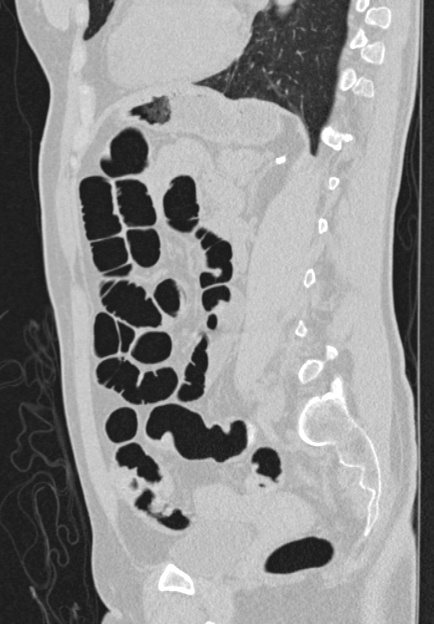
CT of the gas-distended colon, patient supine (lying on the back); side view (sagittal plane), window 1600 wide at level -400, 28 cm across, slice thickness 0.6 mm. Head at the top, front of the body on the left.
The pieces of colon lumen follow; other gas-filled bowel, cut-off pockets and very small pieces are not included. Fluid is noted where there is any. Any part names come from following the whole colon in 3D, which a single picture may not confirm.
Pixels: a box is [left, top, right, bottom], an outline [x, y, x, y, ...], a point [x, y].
The plane lies 3 cm left of the midline. Colon lumen: 3 pieces.
1. Colonic loop: [101, 130, 147, 176]; 2.3 cm wide.
2. Colonic loop: outline [165, 405, 183, 407, 197, 414, 208, 430, 216, 425, 225, 435, 229, 434, 232, 423, 248, 423, 253, 439, 250, 444, 246, 442, 238, 454, 222, 461, 212, 456, 189, 459, 177, 449, 170, 430, 164, 431, 159, 439, 147, 432, 151, 412]; 2.3 cm wide; 5% of it is fluid, contrast-tagged, about 230 HU, up to 6 mm deep, fluid at [245, 423, 253, 442].
3. Colonic loop: [266, 537, 332, 572]; 1.9 cm wide.